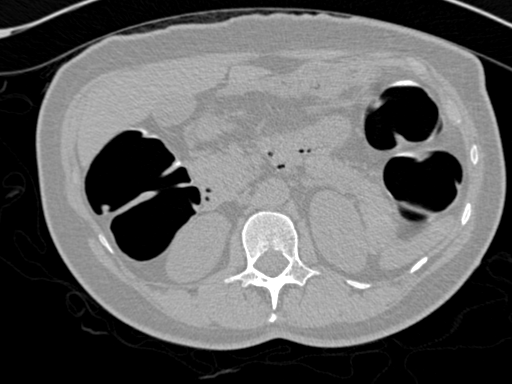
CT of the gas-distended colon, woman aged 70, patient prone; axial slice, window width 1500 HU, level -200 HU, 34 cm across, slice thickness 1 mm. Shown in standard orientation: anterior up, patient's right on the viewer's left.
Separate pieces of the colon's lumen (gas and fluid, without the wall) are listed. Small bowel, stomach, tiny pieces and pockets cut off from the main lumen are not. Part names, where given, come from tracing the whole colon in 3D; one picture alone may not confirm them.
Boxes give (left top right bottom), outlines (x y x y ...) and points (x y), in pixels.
The slice lies about 12 cm above the top of the iliac crests. The open lumen of the colon shows in 4 places.
1. Hepatic flexure running into the ascending colon, on the patient's right: outline (126 131 159 140 174 158 159 176 182 167 189 181 173 186 195 187 199 194 198 203 190 202 194 213 175 231 166 247 142 260 120 248 111 224 115 217 159 191 144 190 113 210 102 203 101 213 93 209 86 193 86 177 94 159); 4.0 cm wide; gas-filled; some tagged residue lies along the wall.
2. Transverse colon, on the patient's left: (365 81 437 149); 3.2 cm wide; 5% of it is fluid, tagged bright, near 510 HU, up to 5 mm deep, fluid at (392 81 416 87).
3. Descending colon, on the patient's left: (384 152 461 210); 3.1 cm wide; gas-filled; some tagged residue lies along the wall.
4. Descending colon, on the patient's left: (402 211 422 219); 0.5 cm wide; gas-filled, no fluid.